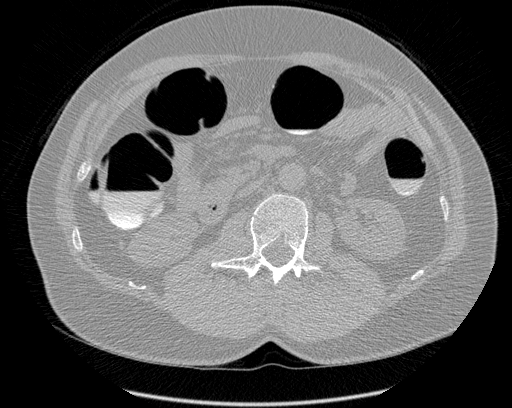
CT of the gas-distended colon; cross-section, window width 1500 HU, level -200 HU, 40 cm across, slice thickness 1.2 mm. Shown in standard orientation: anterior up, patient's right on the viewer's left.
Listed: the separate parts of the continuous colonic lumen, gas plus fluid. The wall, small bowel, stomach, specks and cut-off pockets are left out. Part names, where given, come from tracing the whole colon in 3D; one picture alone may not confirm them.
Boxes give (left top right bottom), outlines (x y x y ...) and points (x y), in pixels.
The fluid lies against the back wall of the bowel, so the patient is supine (lying on the back).
Level: about 8 cm above the top of the iliac crests. 5 separate pieces of colon lumen.
1. Colonic loop, on the patient's right: outline (136 133 169 161 171 174 164 181 145 174 160 191 160 213 136 228 125 230 108 219 103 191 99 205 92 202 90 194 95 188 91 182 95 174 95 190 107 189 111 148 125 136); 4.2 cm wide; fluid fills about 45%, contrast-tagged, about 270 HU, up to 34 mm deep, fluid at (90 188 160 230).
2. Colonic loop, on the patient's right: (146 68 226 134); 4.1 cm wide; filled with gas.
3. Colonic loop, on the patient's right: (149 132 172 155); 0.7 cm wide; filled with gas.
4. Colonic loop, near the midline: (271 66 342 134); 4.8 cm wide; about 5% fluid, tagged (400 HU), up to 5 mm deep, fluid at (287 129 312 134).
5. Colonic loop, on the patient's left: (385 139 424 195); 2.8 cm wide; 30% of it is fluid, contrast-tagged, about 210 HU, up to 16 mm deep, fluid at (389 176 423 195).
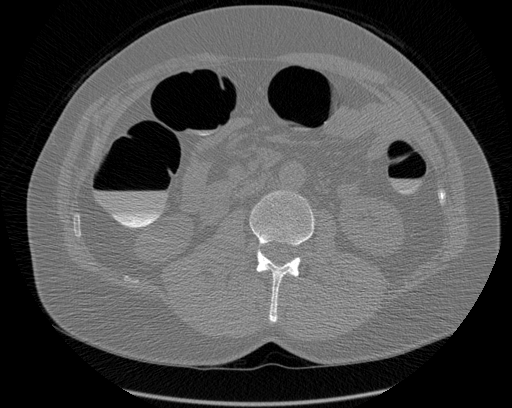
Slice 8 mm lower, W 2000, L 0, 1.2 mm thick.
Colon lumen: 5 pieces.
1. Colonic loop, on the patient's right: (93 121 180 230); 5.6 cm wide; fluid fills about 35%, tagged (270 HU), up to 34 mm deep, fluid at (93 188 168 230).
2. Colonic loop, on the patient's right: (151 70 235 135); 4.4 cm wide; a little fluid, near 190 HU, up to 5 mm deep, fluid at (189 129 214 135).
3. Colonic loop, near the midline: (268 66 330 127); 4.2 cm wide; no fluid.
4. Colonic loop, on the patient's left: (388 141 412 156); 1.1 cm wide; filled with gas.
5. Colonic loop, on the patient's left: (389 152 425 194); 2.4 cm wide; about 40% fluid, tagged (210 HU), up to 15 mm deep, fluid at (389 176 421 194).
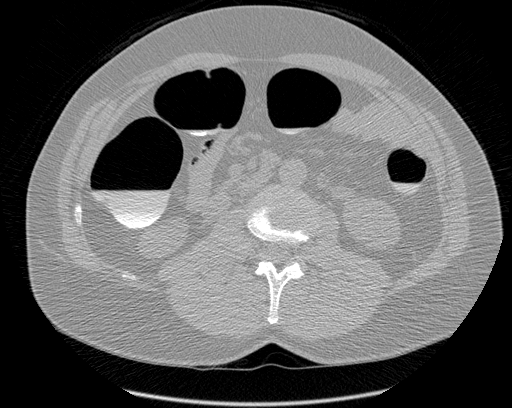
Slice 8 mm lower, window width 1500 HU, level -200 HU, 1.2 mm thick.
Colon lumen: 4 pieces.
1. Colonic loop, on the patient's right: (91 117 182 229); 6.1 cm wide; 30% of it is fluid, tagged (280 HU), up to 33 mm deep, fluid at (91 188 170 229).
2. Colonic loop, on the patient's right: (154 68 244 135); 4.4 cm wide; about 5% fluid, tagged (280 HU), up to 7 mm deep, fluid at (187 127 222 135).
3. Colonic loop, near the midline: (267 68 340 134); 4.6 cm wide; 5% of it is fluid, about 190 HU, up to 6 mm deep, fluid at (278 127 304 134).
4. Colonic loop, on the patient's left: (387 149 425 193); 2.6 cm wide; 20% of it is fluid, about 190 HU, up to 11 mm deep, fluid at (392 180 420 193).